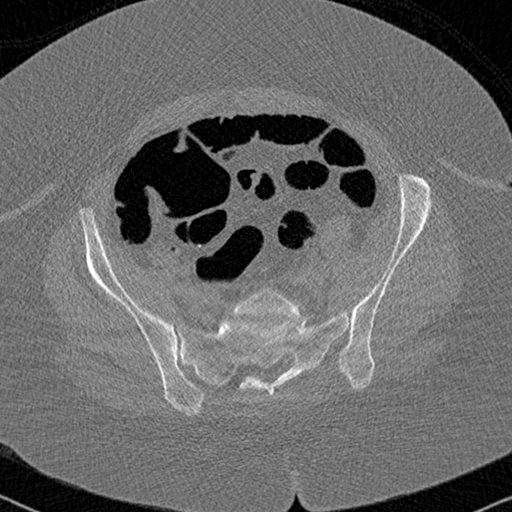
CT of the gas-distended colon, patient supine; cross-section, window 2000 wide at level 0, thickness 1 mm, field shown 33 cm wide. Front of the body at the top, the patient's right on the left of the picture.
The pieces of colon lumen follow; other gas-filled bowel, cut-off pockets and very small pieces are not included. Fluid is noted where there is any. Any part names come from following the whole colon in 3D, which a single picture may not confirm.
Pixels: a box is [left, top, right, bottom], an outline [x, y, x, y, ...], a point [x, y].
The slice lies about 5 cm below the iliac crests. 3 separate pieces of colon lumen.
1. Loop of colon, on the patient's right: outline [173, 131, 177, 131, 174, 153, 190, 147, 187, 136, 228, 174, 227, 195, 222, 202, 195, 213, 171, 216, 167, 215, 171, 207, 147, 183, 142, 189, 147, 198, 148, 235, 142, 242, 134, 242, 128, 235, 125, 239, 117, 208, 126, 205, 115, 197, 119, 177, 145, 144]; 3.8 cm wide.
2. Loop of colon, on the patient's right: outline [218, 210, 225, 212, 223, 227, 204, 242, 197, 240, 193, 241, 189, 233, 192, 224, 199, 218, 212, 214]; 1.5 cm wide; a trace of fluid.
3. Loop of colon, near the midline: outline [246, 226, 257, 229, 262, 236, 262, 241, 259, 250, 240, 273, 230, 278, 201, 277, 197, 273, 198, 259, 212, 257, 237, 230]; 2.0 cm wide.